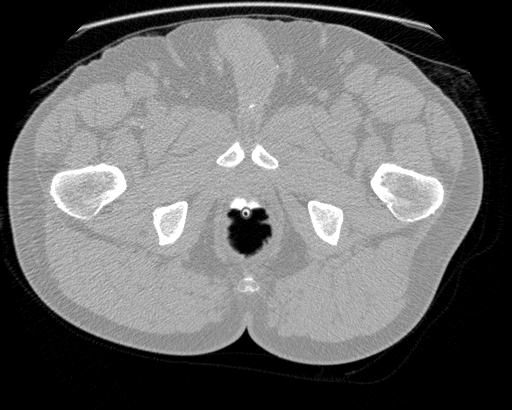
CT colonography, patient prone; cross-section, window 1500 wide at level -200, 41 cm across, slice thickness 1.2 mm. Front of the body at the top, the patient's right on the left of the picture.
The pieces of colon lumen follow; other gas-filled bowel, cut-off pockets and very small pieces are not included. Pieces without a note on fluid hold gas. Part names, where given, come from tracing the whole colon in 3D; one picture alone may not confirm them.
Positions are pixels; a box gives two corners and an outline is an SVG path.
Height: about 18 cm below the iliac crests. One piece of colon lumen.
1. Rectum, near the midline: outline M237 198L240 199L241 208L239 209V215L241 218L247 220L252 216L251 202H256L260 205L266 216L256 221L260 225H268L270 230V234L261 239V244L249 253L240 252L234 245V240L230 237V227L235 221L232 216H229V213L232 210V202Z; 2.4 cm wide; 10% of it is fluid, tagged bright, near 670 HU, up to 10 mm deep, fluid at x1=231 y1=198 x2=241 y2=210 and x1=251 y1=201 x2=260 y2=209.